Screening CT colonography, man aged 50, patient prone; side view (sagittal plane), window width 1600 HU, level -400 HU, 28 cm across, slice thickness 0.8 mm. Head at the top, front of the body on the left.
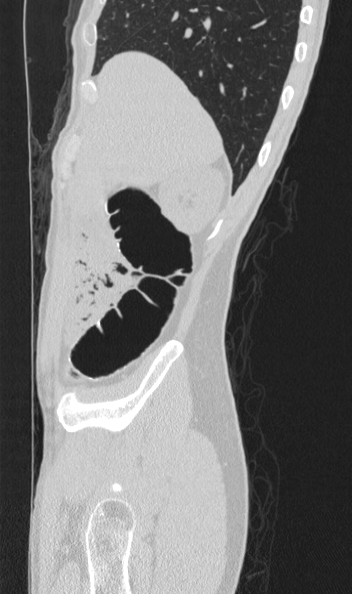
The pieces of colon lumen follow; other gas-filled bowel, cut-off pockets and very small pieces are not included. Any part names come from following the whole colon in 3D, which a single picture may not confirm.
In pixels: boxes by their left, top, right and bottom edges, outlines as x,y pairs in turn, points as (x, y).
The plane lies 9 cm right of the midline. Colon lumen: 3 pieces.
1. Ascending colon: outline (145,278,162,280,175,290,172,307,157,336,137,356,112,372,97,376,83,373,73,364,72,351,92,327,101,334,104,332,101,321,110,310,123,318,118,304,127,292,135,290,150,304,159,306,139,288); 3.3 cm wide; gas-filled, no fluid.
2. Ascending colon near the hepatic flexure: outline (125,189,139,190,146,195,157,205,160,214,187,237,189,271,179,267,165,276,146,272,142,264,135,267,123,254,122,238,115,236,121,225,114,228,108,216,120,209,110,212,104,203); 4.1 cm wide; almost all gas.
3. Ascending colon: (l=171, t=277, r=184, b=285); 0.6 cm wide; no fluid.